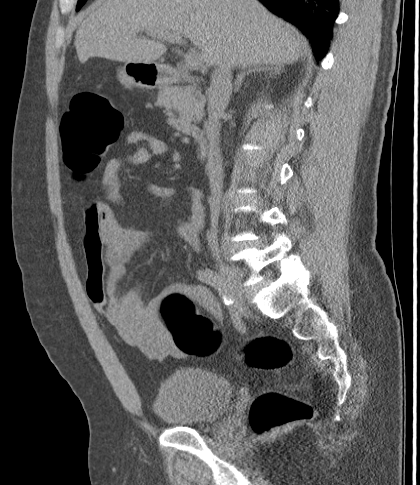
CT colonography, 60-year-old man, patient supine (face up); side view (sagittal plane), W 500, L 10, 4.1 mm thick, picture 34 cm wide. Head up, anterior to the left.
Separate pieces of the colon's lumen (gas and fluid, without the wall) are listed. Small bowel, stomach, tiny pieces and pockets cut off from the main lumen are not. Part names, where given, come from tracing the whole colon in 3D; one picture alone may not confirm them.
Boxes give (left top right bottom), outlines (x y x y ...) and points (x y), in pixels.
The plane lies 3 cm right of the midline. 4 separate pieces of colon lumen.
1. Transverse colon: outline (82 94 102 98 122 117 121 127 114 124 111 127 117 136 107 142 100 152 71 147 98 158 96 164 85 172 76 171 66 163 61 133 66 114 75 114 80 119 87 115 84 111 72 108 73 99); 2.8 cm wide; filled with gas.
2. Sigmoid colon near the rectum: outline (172 296 185 299 192 307 192 316 199 316 207 321 210 326 210 335 217 336 212 349 204 352 189 352 176 343 174 334 163 313 164 303); 2.8 cm wide; gas-filled, no fluid.
3. Rectum near the sigmoid colon: (249 340 289 367); 2.1 cm wide; no fluid.
4. Rectum: outline (266 395 275 395 283 397 288 401 297 402 314 410 315 415 313 417 299 417 281 423 272 423 267 427 259 430 256 429 251 423 252 408 260 398); 2.4 cm wide; a trace of fluid.